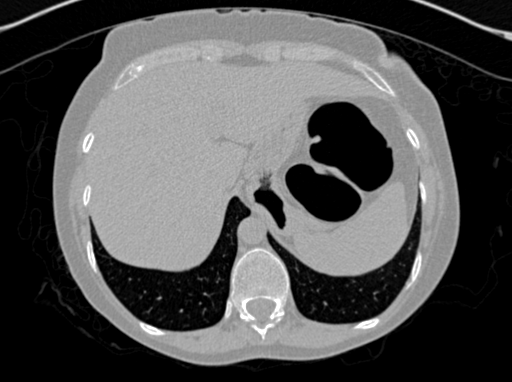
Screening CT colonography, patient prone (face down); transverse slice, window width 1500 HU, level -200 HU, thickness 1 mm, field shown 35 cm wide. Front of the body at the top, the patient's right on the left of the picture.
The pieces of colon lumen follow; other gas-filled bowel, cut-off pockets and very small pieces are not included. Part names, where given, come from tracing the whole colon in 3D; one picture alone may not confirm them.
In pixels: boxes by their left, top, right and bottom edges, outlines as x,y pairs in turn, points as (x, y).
Level: about 17 cm above the iliac crests. 2 separate pieces of colon lumen.
| Part | Side | Place | Width | Content |
| --- | --- | --- | --- | --- |
| descending colon near the splenic flexure | on the patient's left | outline (300,164,309,166,316,174,332,176,349,185,360,199,356,210,340,220,327,220,311,213,292,194,286,182,289,169) | 3.0 cm | gas only |
| splenic flexure | on the patient's left | (l=308, t=102, r=392, b=190) | 3.8 cm | no fluid |